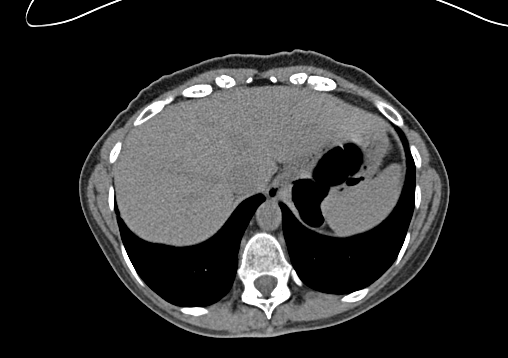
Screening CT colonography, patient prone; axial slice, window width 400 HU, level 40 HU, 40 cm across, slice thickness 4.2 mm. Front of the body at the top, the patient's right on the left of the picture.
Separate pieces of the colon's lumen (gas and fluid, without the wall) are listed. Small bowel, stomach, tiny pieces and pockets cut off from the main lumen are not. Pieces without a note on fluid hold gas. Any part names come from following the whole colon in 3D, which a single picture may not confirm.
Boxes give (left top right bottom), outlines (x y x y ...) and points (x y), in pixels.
Height: about 18 cm above the top of the iliac crests. Colon lumen: one piece.
Splenic flexure, on the patient's left, at (317 147 356 182): 2.1 cm wide.